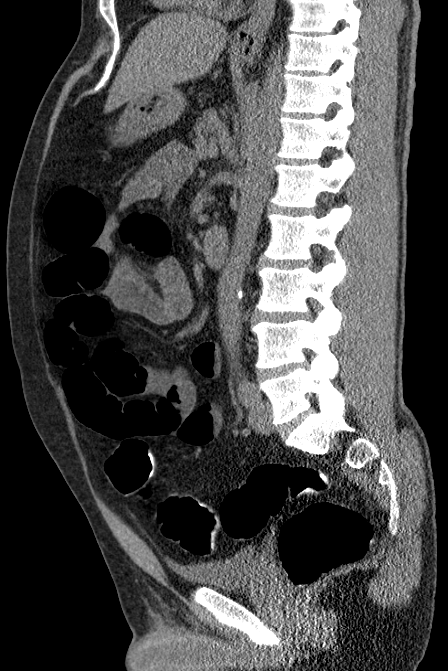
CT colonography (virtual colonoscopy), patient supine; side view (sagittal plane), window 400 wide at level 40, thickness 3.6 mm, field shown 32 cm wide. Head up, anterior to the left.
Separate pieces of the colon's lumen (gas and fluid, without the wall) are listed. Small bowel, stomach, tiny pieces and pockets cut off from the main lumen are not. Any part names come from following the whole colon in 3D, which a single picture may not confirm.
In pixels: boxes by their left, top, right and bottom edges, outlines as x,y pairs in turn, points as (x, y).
The plane lies 1 cm left of the midline. Colon lumen: 5 pieces.
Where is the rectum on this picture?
(l=280, t=504, r=370, b=582), 4.5 cm wide, gas-filled, no fluid.
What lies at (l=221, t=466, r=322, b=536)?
Sigmoid colon near the rectum, 3.1 cm wide, gas-filled; some tagged residue lies along the wall.
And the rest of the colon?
Transverse colon, (l=45, t=192, r=103, b=251), 3.5 cm wide, gas only.
Sigmoid colon, (l=106, t=440, r=153, b=491), 2.7 cm wide, 5% of it is fluid, tagged (380 HU), up to 6 mm deep, fluid at (l=146, t=452, r=153, b=464).
Sigmoid colon, (l=160, t=499, r=213, b=553), 2.7 cm wide, gas, with bright residue at its wall.